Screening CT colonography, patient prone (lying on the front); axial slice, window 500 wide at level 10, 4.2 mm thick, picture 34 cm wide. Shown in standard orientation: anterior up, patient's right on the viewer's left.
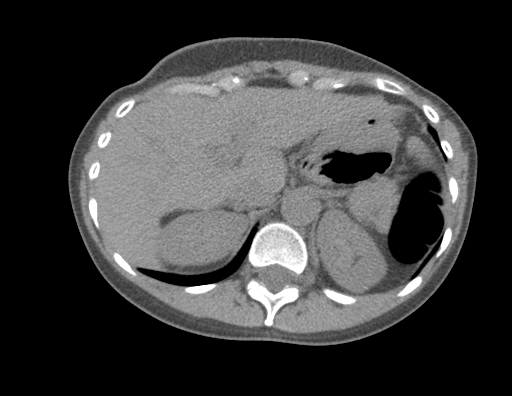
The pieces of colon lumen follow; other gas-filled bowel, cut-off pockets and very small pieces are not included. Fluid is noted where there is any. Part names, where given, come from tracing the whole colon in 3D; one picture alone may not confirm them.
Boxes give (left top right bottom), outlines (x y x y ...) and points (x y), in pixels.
Height: about 16 cm above the iliac crests. One piece of colon lumen.
Colon, on the patient's left, at (391 186 440 260): 2.6 cm wide.